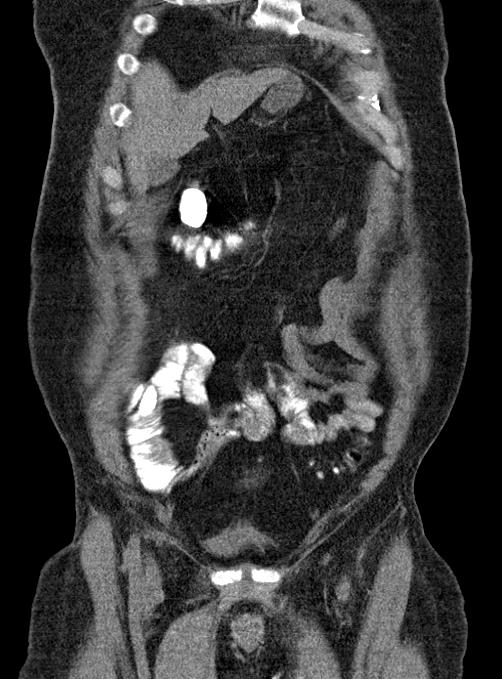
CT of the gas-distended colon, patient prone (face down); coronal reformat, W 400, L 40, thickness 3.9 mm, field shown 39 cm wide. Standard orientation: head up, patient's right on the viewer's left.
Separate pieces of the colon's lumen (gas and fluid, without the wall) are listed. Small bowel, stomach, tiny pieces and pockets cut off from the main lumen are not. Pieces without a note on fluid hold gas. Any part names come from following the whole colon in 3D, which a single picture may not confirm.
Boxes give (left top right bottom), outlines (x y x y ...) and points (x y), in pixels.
The open lumen of the colon shows in one place.
1. Hepatic flexure, on the patient's right: (181 189 206 225); 2.0 cm wide; filled with fluid, tagged (1120 HU).